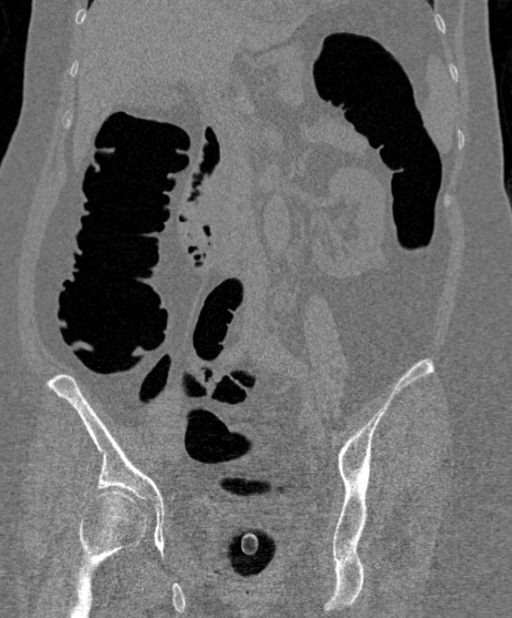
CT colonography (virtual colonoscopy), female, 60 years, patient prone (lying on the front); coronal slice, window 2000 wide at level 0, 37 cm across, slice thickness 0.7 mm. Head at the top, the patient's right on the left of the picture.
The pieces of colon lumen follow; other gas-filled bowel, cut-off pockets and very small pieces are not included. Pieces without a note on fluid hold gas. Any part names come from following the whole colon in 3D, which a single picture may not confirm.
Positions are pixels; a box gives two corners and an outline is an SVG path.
The open lumen of the colon shows in 5 places.
1. Loop of colon, on the patient's right: outline M118 112L177 126L189 143L174 150L188 162L165 176L174 184L161 192L168 196L163 228L139 234L157 241L151 273L134 279L148 285L166 311L163 339L150 350L136 345L130 355L139 360L125 370L102 373L74 352H93L92 344L65 341L61 328L68 324L59 317V301L63 283L74 282L73 273L80 270L74 265L75 254L83 253L77 236L82 216L90 213L84 205L86 171L90 165L96 173L101 170L96 152L116 149L98 148L95 141Z; 5.8 cm wide.
2. Loop of colon, on the patient's right: outline M198 409L215 416L229 433L243 436L249 445L246 451L236 457L217 462H203L192 457L186 448L185 439L191 418L189 414Z; 3.1 cm wide.
3. Loop of colon, near the midline: outline M226 479L230 480L231 482L233 479H241V481L245 484L249 482H256L262 483L263 486L265 484L267 486H265L261 492L255 491L241 494L233 492V489H227L225 485H222Z; 0.9 cm wide.
4. Rectum, near the midline: outline M258 535H265L270 543L272 541L270 544L273 546L270 547L273 548L270 553L272 555L269 557L270 559L266 564H261L264 567L259 572L243 575V573L239 572L237 567L233 566L232 564L236 565L240 560H245V563L247 564L250 562L248 560L249 558H241L239 556L232 558L233 556L230 555L232 552L230 546L237 540L234 538L240 536V549L242 552L245 555L254 556L259 547Z; 1.1 cm wide.
5. Loop of colon, on the patient's left: outline M337 33L378 43L409 82L414 107L440 162L432 230L426 244L409 248L398 238L392 180L394 173L404 169L400 165L393 169L384 162L380 151L385 145L374 148L367 136L356 130L345 117L348 109L343 108V102L335 106L319 94L314 64L325 39Z; 4.9 cm wide.